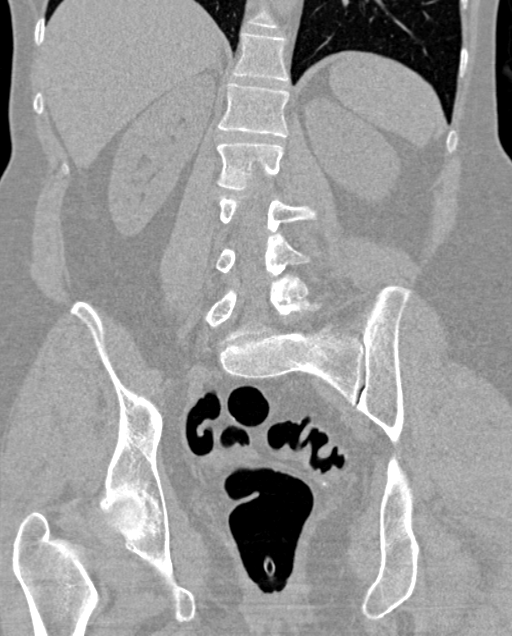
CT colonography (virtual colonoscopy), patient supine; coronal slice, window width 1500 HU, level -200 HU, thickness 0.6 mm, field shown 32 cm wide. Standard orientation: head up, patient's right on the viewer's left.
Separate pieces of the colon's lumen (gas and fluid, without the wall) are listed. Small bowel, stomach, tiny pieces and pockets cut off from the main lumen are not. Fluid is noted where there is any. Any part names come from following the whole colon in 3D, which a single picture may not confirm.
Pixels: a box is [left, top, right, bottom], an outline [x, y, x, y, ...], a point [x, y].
The open lumen of the colon shows in 4 places.
Rectum, near the midline, at [225, 470, 312, 591]: 4.0 cm wide. Sigmoid colon, near the midline, at [228, 386, 268, 425]: 2.2 cm wide. Sigmoid colon, near the midline, at outline [305, 418, 307, 418, 308, 421, 300, 431, 294, 448, 292, 448, 288, 442, 283, 443, 280, 447, 271, 446, 268, 440, 268, 431, 272, 426, 283, 424, 287, 421, 299, 426]: 1.3 cm wide. Sigmoid colon, on the patient's left, at outline [313, 429, 316, 429, 318, 433, 324, 434, 327, 438, 326, 442, 316, 450, 316, 458, 319, 461, 321, 461, 322, 459, 326, 459, 331, 455, 333, 449, 336, 448, 336, 455, 339, 457, 342, 456, 343, 459, 342, 465, 340, 467, 335, 464, 331, 464, 328, 469, 322, 471, 320, 467, 314, 467, 311, 464, 311, 441, 309, 439, 304, 446, 301, 445]: 0.8 cm wide.